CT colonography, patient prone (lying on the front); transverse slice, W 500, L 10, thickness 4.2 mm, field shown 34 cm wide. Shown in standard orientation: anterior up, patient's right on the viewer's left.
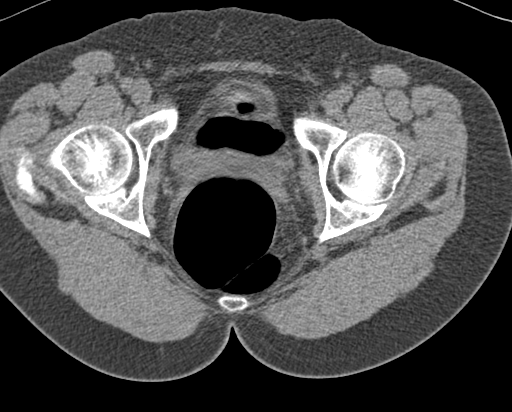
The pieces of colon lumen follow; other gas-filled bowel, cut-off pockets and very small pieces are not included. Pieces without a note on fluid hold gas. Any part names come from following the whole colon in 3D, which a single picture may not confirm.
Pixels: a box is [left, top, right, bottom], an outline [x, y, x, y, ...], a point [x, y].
Level: about 15 cm below the iliac crests. Colon lumen: 2 pieces.
1. Rectum, near the midline: [175, 181, 274, 286]; 5.8 cm wide.
2. Rectum near the sigmoid colon, near the midline: outline [267, 257, 275, 260, 277, 266, 276, 272, 269, 282, 254, 290, 234, 291, 227, 289, 244, 273]; 1.4 cm wide.